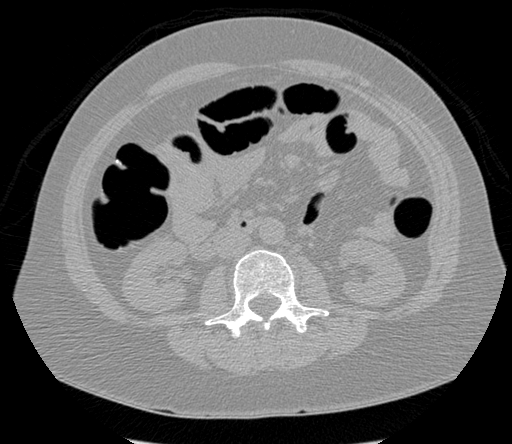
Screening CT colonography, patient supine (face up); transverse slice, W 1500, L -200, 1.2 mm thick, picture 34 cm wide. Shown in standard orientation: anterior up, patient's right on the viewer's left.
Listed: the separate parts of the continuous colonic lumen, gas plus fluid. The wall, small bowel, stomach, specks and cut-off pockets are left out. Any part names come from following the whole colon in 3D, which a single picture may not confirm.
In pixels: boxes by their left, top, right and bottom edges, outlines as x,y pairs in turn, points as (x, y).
Level: about 6 cm above the iliac crests. The open lumen of the colon shows in 2 places.
Ascending colon near the right colic (hepatic) flexure, on the patient's right, at (l=93, t=144, r=168, b=248): 3.4 cm wide, filled with gas. Descending colon, on the patient's left, at (l=394, t=198, r=431, b=236): 2.3 cm wide, gas-filled, no fluid.